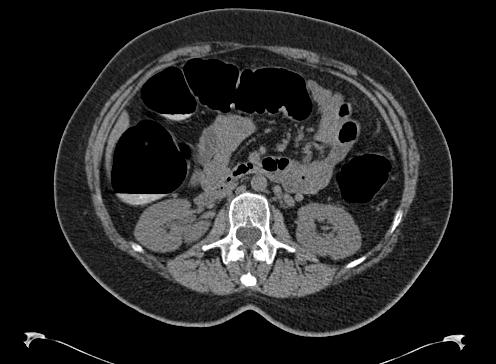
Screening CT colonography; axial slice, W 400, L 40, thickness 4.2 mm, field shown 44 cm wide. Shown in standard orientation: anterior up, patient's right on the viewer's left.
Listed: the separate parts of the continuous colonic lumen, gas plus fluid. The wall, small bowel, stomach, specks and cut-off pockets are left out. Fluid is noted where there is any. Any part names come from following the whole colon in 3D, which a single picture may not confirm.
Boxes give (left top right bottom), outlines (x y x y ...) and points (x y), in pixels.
The fluid lies against the posterior wall of the bowel, so the patient is supine (face up).
Height: about 8 cm above the iliac crests. Colon lumen: 4 pieces.
1. Ascending colon near the hepatic flexure, on the patient's right: (112 122 185 203); 4.8 cm wide; 10% of it is fluid, near 120 HU, up to 11 mm deep, fluid at (117 191 167 203).
2. Transverse colon, on the patient's right: (142 68 194 120); 3.4 cm wide; about 10% fluid, about 120 HU, up to 8 mm deep, fluid at (160 112 190 120).
3. Transverse colon, across the midline: outline (195 59 219 61 234 67 237 71 233 84 235 94 241 88 245 71 253 75 259 70 275 69 295 74 303 80 309 110 297 118 284 103 273 112 266 107 262 111 250 111 233 99 226 110 212 107 201 100 187 78 185 67); 3.5 cm wide.
4. Descending colon, on the patient's left: (342 155 389 201); 2.9 cm wide.
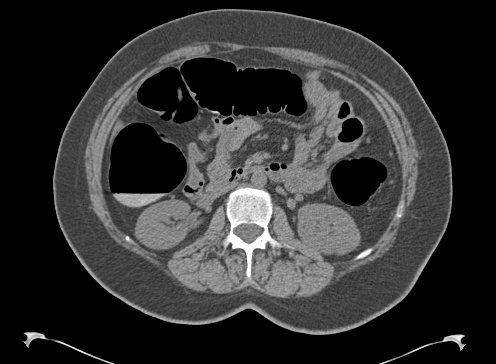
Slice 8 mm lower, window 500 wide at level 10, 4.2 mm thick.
5 separate pieces of colon lumen.
1. Ascending colon, on the patient's right: (110 124 185 204); 5.6 cm wide; about 10% fluid, near 100 HU, up to 12 mm deep, fluid at (113 191 166 204).
2. Transverse colon, on the patient's right: (138 68 177 108); 2.8 cm wide.
3. Transverse colon, on the patient's right: outline (184 87 195 105 195 111 190 116 184 116 181 119 179 119 178 116 180 113 182 113 185 102 183 92); 1.1 cm wide.
4. Transverse colon, across the midline: (182 59 304 114); 3.9 cm wide.
5. Descending colon, on the patient's left: (332 159 384 204); 3.2 cm wide.
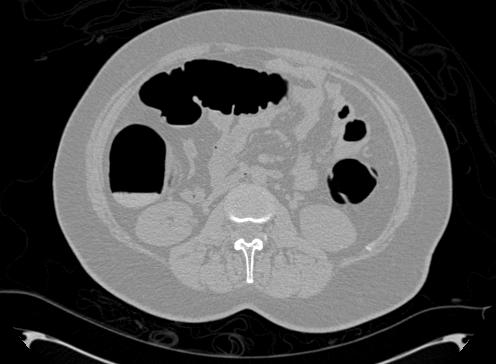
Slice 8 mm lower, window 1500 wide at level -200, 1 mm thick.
The open lumen of the colon shows in 3 places.
1. Ascending colon, on the patient's right: (109 125 165 205); 4.8 cm wide; about 15% fluid, not tagged, about 100 HU, up to 13 mm deep, fluid at (112 191 160 205).
2. Transverse colon, on the patient's right: outline (194 60 219 61 268 76 279 75 285 82 285 93 276 103 269 100 264 108 258 105 255 112 238 114 234 113 234 103 230 112 224 113 204 106 194 94 191 99 200 108 200 115 191 123 170 123 159 108 146 104 139 92 152 77 160 73 170 75 178 68 184 71 185 63); 4.1 cm wide.
3. Descending colon, on the patient's left: (328 159 375 203); 3.0 cm wide.